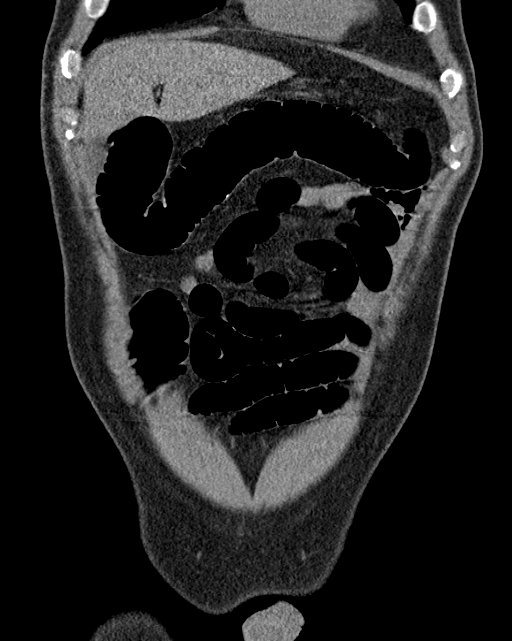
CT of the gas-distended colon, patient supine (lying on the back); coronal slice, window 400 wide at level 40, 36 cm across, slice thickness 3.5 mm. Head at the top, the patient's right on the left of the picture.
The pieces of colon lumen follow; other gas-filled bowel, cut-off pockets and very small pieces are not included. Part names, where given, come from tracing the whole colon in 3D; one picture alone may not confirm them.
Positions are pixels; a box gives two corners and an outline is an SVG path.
Colon lumen: 2 pieces.
| Part | Side | Place | Width | Content |
| --- | --- | --- | --- | --- |
| transverse colon running into the right colic (hepatic) flexure | across the midline | outline M298 101L331 106L336 114L342 109L349 119L358 116L409 165L412 148L405 144L414 133L426 154L424 180L409 188L373 184L293 149L250 166L177 245L138 252L109 233L106 207L98 199L103 194L97 191L100 176L109 174L105 166L117 132L152 119L169 137L164 173L141 213L146 219L156 204L169 206L166 185L177 168L188 169L183 164L188 153L203 150L238 115Z | 3.9 cm | gas-filled, no fluid |
| cecum | on the patient's right | x1=133 y1=291 x2=187 y2=375 | 3.4 cm | gas only |